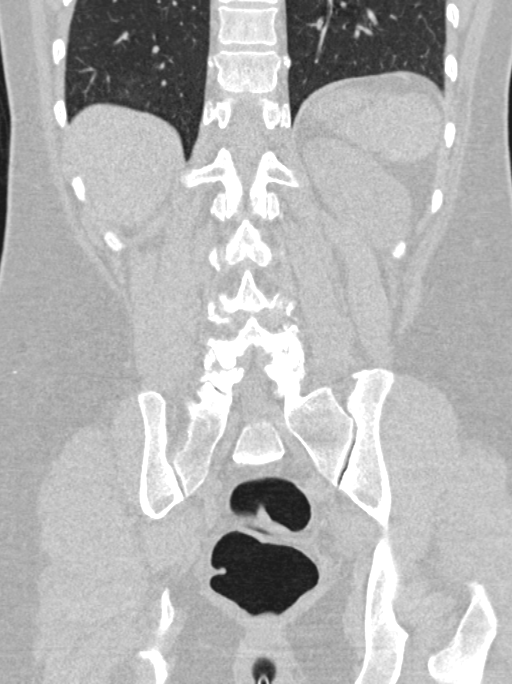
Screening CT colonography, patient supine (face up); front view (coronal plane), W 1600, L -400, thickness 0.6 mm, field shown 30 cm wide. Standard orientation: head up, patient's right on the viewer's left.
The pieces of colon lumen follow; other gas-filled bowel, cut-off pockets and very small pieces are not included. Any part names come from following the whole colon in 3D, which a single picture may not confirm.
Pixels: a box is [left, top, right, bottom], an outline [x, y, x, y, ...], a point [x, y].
Colon lumen: 3 pieces.
| Part | Side | Place | Width | Content |
| --- | --- | --- | --- | --- |
| rectum | near the midline | [211, 532, 317, 613] | 4.0 cm | filled with gas |
| sigmoid colon near the rectum | near the midline | outline [266, 479, 292, 483, 303, 494, 309, 505, 309, 518, 301, 529, 292, 530, 272, 519, 260, 501, 255, 511, 236, 511, 231, 506, 233, 491, 238, 486] | 2.2 cm | filled with gas |
| rectum | near the midline | [255, 662, 272, 680] | 0.4 cm | gas only |